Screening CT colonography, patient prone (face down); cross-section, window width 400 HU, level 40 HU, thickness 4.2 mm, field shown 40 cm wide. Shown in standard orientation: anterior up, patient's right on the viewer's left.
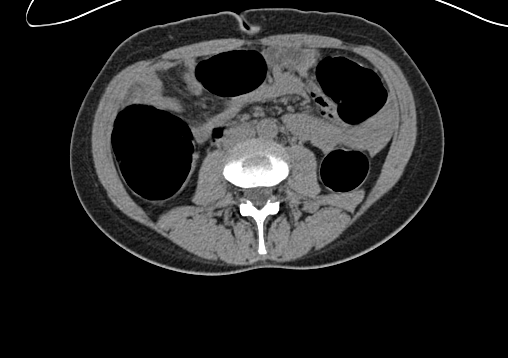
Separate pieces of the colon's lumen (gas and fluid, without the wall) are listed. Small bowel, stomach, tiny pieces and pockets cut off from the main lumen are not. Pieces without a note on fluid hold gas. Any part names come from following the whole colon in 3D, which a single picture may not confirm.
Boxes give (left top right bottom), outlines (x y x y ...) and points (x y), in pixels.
The slice lies about 4 cm above the iliac crests. 4 separate pieces of colon lumen.
1. Ascending colon, on the patient's right: (112 107 191 198); 4.8 cm wide.
2. Transverse colon, near the midline: (203 51 264 95); 3.3 cm wide.
3. Transverse colon, on the patient's left: outline (335 58 370 70 378 78 374 82 375 86 377 88 381 85 385 91 383 103 361 120 352 122 343 118 339 106 344 104 344 98 339 95 335 100 321 83 319 66 324 61 329 62); 2.9 cm wide.
4. Descending colon, on the patient's left: (321 151 366 190); 2.9 cm wide.